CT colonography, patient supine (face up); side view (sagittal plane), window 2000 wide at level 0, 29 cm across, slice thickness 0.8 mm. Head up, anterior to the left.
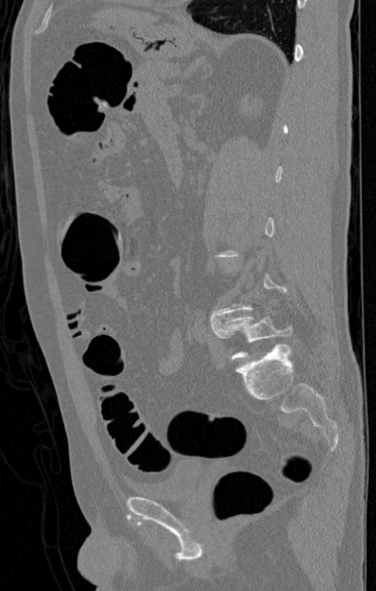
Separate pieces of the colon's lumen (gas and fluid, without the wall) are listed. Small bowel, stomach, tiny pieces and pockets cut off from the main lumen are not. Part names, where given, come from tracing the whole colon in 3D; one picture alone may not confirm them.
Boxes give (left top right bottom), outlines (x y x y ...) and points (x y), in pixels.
The plane lies 3 cm left of the midline. 8 separate pieces of colon lumen.
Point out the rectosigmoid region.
(284 458 310 480), 1.6 cm wide, filled with gas.
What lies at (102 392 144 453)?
Sigmoid colon, 1.9 cm wide, gas only.
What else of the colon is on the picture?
Transverse colon near the left colic (splenic) flexure, (48 43 131 134), 3.7 cm wide, filled with gas.
Transverse colon, (62 213 122 281), 4.0 cm wide, under 5% fluid, up to 5 mm deep, fluid at (117 241 122 252).
Sigmoid colon, (83 335 122 375), 2.5 cm wide, gas-filled, no fluid.
Sigmoid colon, outline (148 433 150 433 169 454 167 464 160 470 143 470 139 468 140 466 138 463 132 463 128 459 128 457 139 447), 2.3 cm wide, filled with gas.
Sigmoid colon, (168 411 245 457), 3.3 cm wide, no fluid.
Rectum, (214 472 272 518), 3.2 cm wide, filled with gas.